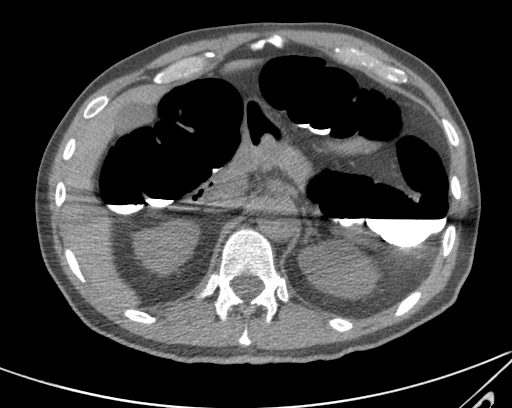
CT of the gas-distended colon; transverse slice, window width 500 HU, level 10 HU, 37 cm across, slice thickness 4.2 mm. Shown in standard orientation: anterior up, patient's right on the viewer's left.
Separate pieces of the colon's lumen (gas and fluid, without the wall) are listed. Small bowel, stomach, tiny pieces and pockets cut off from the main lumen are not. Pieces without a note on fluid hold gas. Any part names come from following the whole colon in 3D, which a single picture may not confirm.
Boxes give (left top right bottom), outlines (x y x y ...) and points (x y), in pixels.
The fluid lies against the back wall of the bowel, so the patient is supine (lying on the back).
Level: about 15 cm above the iliac crests. The open lumen of the colon shows in 3 places.
1. Loop of colon, on the patient's right: outline (204 80 228 84 240 99 238 142 230 157 219 166 210 166 205 179 167 204 150 203 150 193 138 186 141 207 127 213 112 209 103 193 102 177 110 152 118 148 117 142 139 129 149 128 155 143 162 146 155 128 158 123 173 124 190 135 196 134 193 125 181 121 185 114 180 102 172 119 161 114 160 105 175 89); 3.9 cm wide; about 5% fluid, contrast-tagged, about 780 HU, up to 9 mm deep, fluid at (149 194 173 205) and (108 201 142 213).
2. Loop of colon, on the patient's left: outline (290 57 318 59 324 69 346 73 356 85 348 99 353 105 362 91 380 95 396 111 393 128 381 136 363 133 360 127 338 136 332 133 331 124 326 133 301 126 286 107 279 108 270 102 261 86 267 65); 4.4 cm wide; under 5% fluid, tagged bright, near 800 HU, fluid at (301 122 330 133).
3. Loop of colon, on the patient's left: outline (409 139 420 142 436 155 446 182 444 223 421 241 398 245 384 239 366 222 341 223 323 210 321 201 313 196 314 182 329 173 369 180 374 186 391 189 419 205 424 190 409 183 401 161 401 144); 3.3 cm wide; fluid fills about 30%, tagged (1020 HU), up to 24 mm deep, fluid at (332 212 445 245).